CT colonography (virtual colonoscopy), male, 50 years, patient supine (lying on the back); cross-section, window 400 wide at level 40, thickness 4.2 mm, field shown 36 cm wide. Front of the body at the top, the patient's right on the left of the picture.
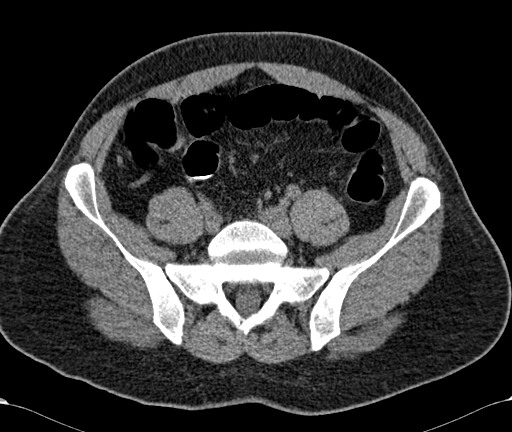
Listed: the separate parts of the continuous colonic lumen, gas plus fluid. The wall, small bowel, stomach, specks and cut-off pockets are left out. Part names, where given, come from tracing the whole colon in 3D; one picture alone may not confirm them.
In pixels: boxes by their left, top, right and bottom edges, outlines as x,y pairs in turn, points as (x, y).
Level: about 4 cm below the top of the iliac crests. 3 separate pieces of colon lumen.
1. Cecum, on the patient's right: (l=127, t=100, r=173, b=142); 2.5 cm wide; filled with gas.
2. Junction of the sigmoid and descending colon, on the patient's left: (l=349, t=173, r=381, b=199); 1.7 cm wide; no fluid.
3. Junction of the sigmoid and descending colon, on the patient's left: (l=361, t=155, r=381, b=171); 0.7 cm wide; no fluid.